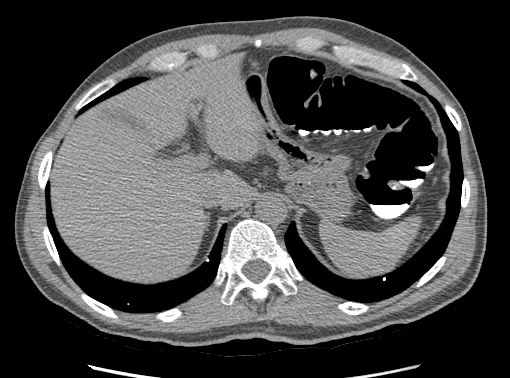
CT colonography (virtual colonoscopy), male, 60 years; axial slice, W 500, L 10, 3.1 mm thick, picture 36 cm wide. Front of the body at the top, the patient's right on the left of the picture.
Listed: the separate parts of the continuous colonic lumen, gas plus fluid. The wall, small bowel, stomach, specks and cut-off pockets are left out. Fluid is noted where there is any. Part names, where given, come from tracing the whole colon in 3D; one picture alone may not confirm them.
Pixels: a box is [left, top, right, bottom], an outline [x, y, x, y, ...], a point [x, y].
Patient supine (lying on the back): fluid settles along the back wall.
Height: about 16 cm above the iliac crests. One piece of colon lumen.
1. Left colic (splenic) flexure running into the transverse colon, on the patient's left: outline [282, 57, 323, 68, 308, 67, 309, 81, 320, 81, 302, 100, 305, 111, 315, 96, 315, 107, 322, 107, 321, 88, 329, 79, 333, 90, 336, 77, 342, 87, 352, 77, 417, 107, 435, 149, 427, 153, 429, 169, 412, 166, 419, 178, 423, 174, 420, 183, 384, 180, 393, 192, 409, 190, 402, 212, 378, 215, 357, 180, 376, 176, 367, 166, 378, 161, 383, 139, 403, 132, 414, 114, 393, 126, 388, 119, 381, 128, 373, 122, 305, 129, 285, 122, 268, 83, 272, 61]; 3.2 cm wide; 5% of it is fluid, tagged bright, near 1080 HU, up to 12 mm deep, fluid at [419, 162, 432, 170], [400, 176, 422, 186] and [371, 202, 407, 218].